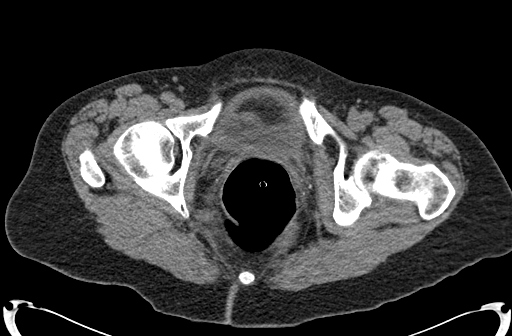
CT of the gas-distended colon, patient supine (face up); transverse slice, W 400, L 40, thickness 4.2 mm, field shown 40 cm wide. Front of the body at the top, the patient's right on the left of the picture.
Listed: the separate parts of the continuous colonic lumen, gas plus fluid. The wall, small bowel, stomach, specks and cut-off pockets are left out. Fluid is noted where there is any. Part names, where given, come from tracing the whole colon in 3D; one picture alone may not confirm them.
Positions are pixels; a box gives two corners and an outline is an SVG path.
Level: about 15 cm below the iliac crests. One piece of colon lumen.
| Part | Side | Place | Width |
| --- | --- | --- | --- |
| rectum | near the midline | x1=224 y1=161 x2=293 y2=247 | 5.0 cm |
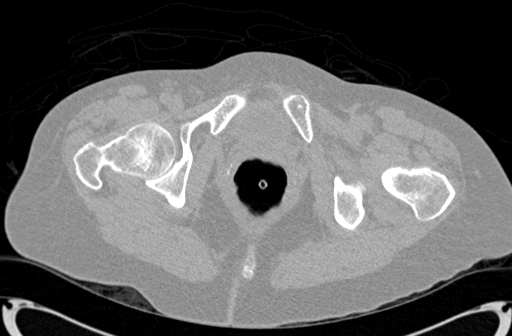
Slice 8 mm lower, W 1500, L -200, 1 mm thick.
One piece of colon lumen.
| Part | Side | Place | Width |
| --- | --- | --- | --- |
| rectum | near the midline | x1=234 y1=160 x2=286 y2=211 | 3.5 cm |
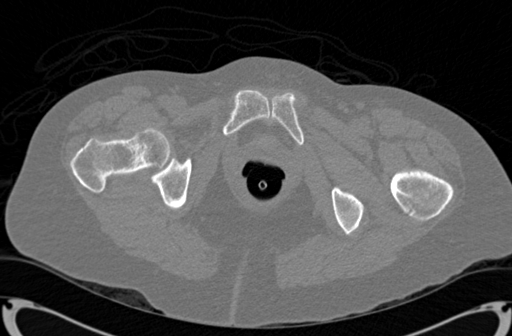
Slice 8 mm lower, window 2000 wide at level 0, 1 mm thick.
Colon lumen: one piece.
| Part | Side | Place | Width |
| --- | --- | --- | --- |
| rectum | near the midline | outline M249 162L255 164L260 163L266 167L278 168L282 171L284 177L280 180V187L275 194L270 197L262 198L251 193L247 185L248 176L243 175L244 167Z | 2.5 cm |